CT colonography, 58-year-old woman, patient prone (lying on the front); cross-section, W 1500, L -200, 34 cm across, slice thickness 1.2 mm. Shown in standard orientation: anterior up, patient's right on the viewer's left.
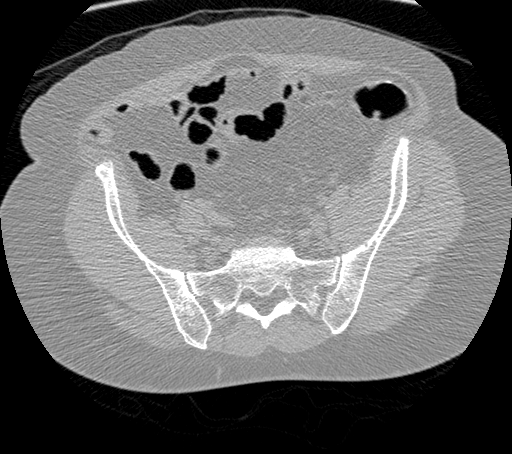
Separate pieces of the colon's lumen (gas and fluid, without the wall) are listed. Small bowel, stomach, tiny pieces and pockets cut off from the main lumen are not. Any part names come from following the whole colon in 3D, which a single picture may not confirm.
Pixels: a box is [left, top, right, bottom], an outline [x, y, x, y, ...], a point [x, y].
Level: about 5 cm below the iliac crests. The open lumen of the colon shows in one place.
1. Loop of colon, on the patient's left: [356, 81, 404, 117]; 1.8 cm wide; gas only.
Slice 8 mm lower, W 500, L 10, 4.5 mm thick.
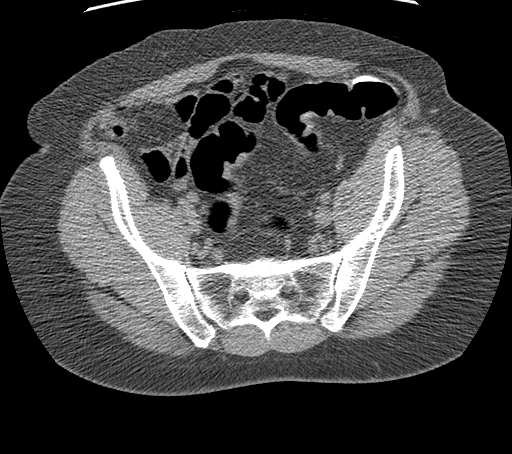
Colon lumen: 2 pieces.
1. Loop of colon, near the midline: outline [225, 124, 239, 128, 246, 143, 248, 144, 251, 139, 252, 144, 237, 152, 232, 161, 227, 158, 221, 160, 219, 178, 225, 185, 222, 189, 202, 188, 194, 174, 192, 157, 199, 144, 206, 138, 212, 135, 218, 139, 221, 138, 223, 135, 220, 128]; 1.9 cm wide; gas only.
2. Loop of colon, on the patient's left: outline [360, 77, 381, 80, 393, 94, 392, 104, 371, 116, 367, 115, 367, 106, 361, 104, 357, 110, 359, 115, 355, 118, 336, 112, 330, 106, 324, 109, 323, 114, 311, 107, 307, 108, 296, 117, 298, 125, 302, 127, 297, 131, 279, 120, 279, 105, 291, 91, 305, 85, 318, 87, 328, 83, 344, 86, 345, 93, 349, 95, 355, 89, 353, 80]; 1.9 cm wide; fluid fills about 5%, tagged bright, near 880 HU, up to 7 mm deep, fluid at [353, 77, 381, 86].
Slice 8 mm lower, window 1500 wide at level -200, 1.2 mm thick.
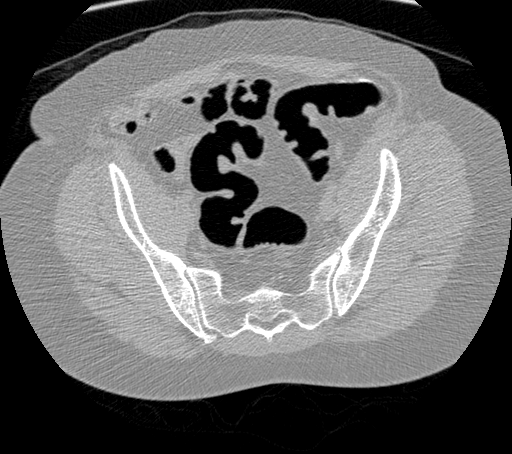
3 separate pieces of colon lumen.
1. Loop of colon, near the midline: outline [226, 121, 233, 121, 239, 127, 252, 127, 262, 140, 261, 151, 255, 157, 248, 156, 236, 139, 230, 144, 233, 162, 222, 153, 216, 156, 220, 174, 234, 172, 244, 176, 253, 181, 257, 190, 255, 198, 242, 210, 243, 215, 230, 218, 231, 225, 241, 226, 233, 244, 228, 246, 211, 241, 201, 228, 201, 205, 214, 197, 231, 199, 235, 192, 227, 187, 199, 190, 191, 177, 195, 148, 204, 136, 217, 131, 217, 124]; 2.0 cm wide; no fluid.
2. Loop of colon, near the midline: [244, 207, 305, 246]; 2.2 cm wide; no fluid.
3. Loop of colon, on the patient's left: outline [343, 78, 370, 79, 379, 98, 375, 104, 367, 104, 362, 111, 349, 116, 338, 116, 332, 104, 327, 105, 326, 114, 311, 101, 301, 105, 300, 113, 307, 119, 307, 126, 317, 129, 327, 145, 307, 159, 327, 158, 327, 168, 316, 180, 307, 161, 293, 150, 299, 145, 298, 141, 285, 139, 288, 132, 279, 128, 276, 107, 279, 100, 291, 91, 327, 85, 330, 80]; 2.5 cm wide; 5% of it is fluid, near 160 HU, up to 5 mm deep, fluid at [329, 78, 372, 84].